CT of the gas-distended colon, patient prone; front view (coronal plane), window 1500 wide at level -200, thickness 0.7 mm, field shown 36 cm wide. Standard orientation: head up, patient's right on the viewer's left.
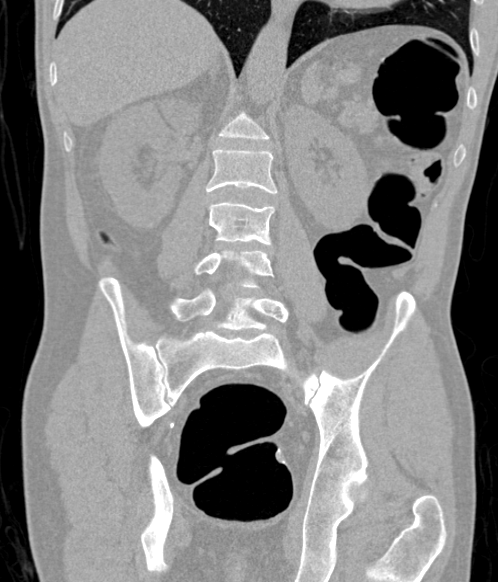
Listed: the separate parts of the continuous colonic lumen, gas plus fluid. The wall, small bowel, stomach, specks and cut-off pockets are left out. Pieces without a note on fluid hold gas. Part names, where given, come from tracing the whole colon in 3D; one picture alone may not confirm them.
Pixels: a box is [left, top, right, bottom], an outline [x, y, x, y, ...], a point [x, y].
Colon lumen: 5 pieces.
1. Rectum near the sigmoid colon, near the midline: [177, 385, 292, 521]; 4.9 cm wide; gas-filled; some tagged residue lies along the wall.
2. Descending colon near the sigmoid colon, on the patient's left: outline [359, 225, 369, 226, 384, 242, 411, 255, 405, 261, 382, 266, 363, 266, 345, 255, 338, 256, 339, 264, 360, 272, 377, 298, 369, 325, 349, 330, 340, 322, 343, 310, 329, 302, 327, 279, 319, 269, 314, 250, 323, 237]; 2.9 cm wide.
3. Descending colon, on the patient's left: [368, 174, 420, 247]; 2.7 cm wide.
4. Descending colon running into the splenic flexure, on the patient's left: [373, 41, 458, 148]; 5.2 cm wide.
5. Splenic flexure, on the patient's left: [431, 39, 456, 56]; 0.4 cm wide.